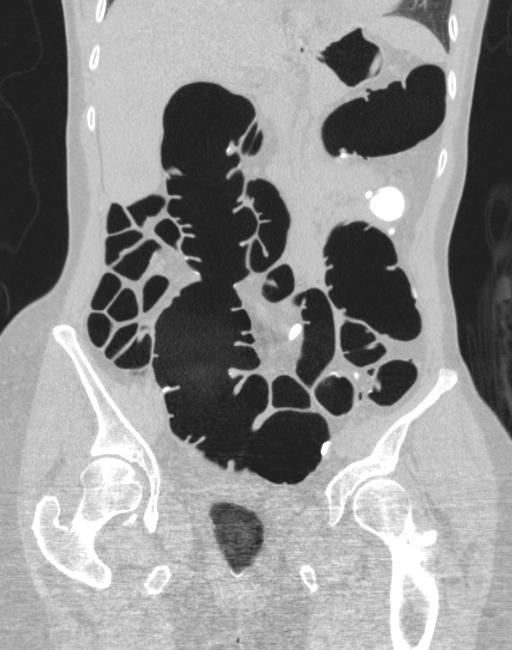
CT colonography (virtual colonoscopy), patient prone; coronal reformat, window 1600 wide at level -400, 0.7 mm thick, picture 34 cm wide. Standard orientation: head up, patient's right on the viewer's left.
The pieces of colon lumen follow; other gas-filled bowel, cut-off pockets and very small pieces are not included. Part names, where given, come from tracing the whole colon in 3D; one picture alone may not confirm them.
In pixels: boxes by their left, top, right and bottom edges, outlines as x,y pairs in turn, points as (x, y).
The open lumen of the colon shows in 9 places.
Colonic loop, across the midline, at outline (195,83,220,86,253,109,236,144,231,138,224,152,238,157,225,179,236,172,242,177,235,199,240,204,231,212,245,207,256,220,252,234,237,243,246,245,247,273,231,285,240,305,229,309,246,312,250,327,239,333,253,341,232,345,252,348,259,362,248,369,230,365,226,374,241,377,234,396,250,376,266,383,267,401,252,420,252,432,278,412,318,414,324,420,328,436,320,460,296,483,276,483,247,466,237,469,232,457,222,466,198,447,205,435,193,442,191,434,177,435,165,395,181,387,162,386,155,374,156,324,183,288,202,280,188,262,202,259,182,249,185,237,196,237,183,230,193,225,179,223,181,218,168,211,169,202,182,196,170,194,167,181,183,172,162,163,165,109,177,91): 5.2 cm wide, gas-filled; some tagged residue lies along the wall. Rectum, near the midline, at outline (227,504,238,506,242,510,242,506,252,512,255,516,255,527,259,526,261,529,259,531,261,534,259,550,253,554,252,558,245,559,249,563,243,571,231,570,227,563,228,560,225,558,231,555,226,552,224,554,218,540,217,529,214,527,215,521,217,521,212,515,215,506): 2.7 cm wide, almost all gas. Colonic loop, near the midline, at (l=243, t=126, r=261, b=153): 0.7 cm wide, gas-filled, no fluid. Colonic loop, on the patient's left, at (l=289, t=324, r=300, b=339): 0.7 cm wide, fluid-filled, almost no gas, tagged (1390 HU). Colonic loop, on the patient's left, at (l=316, t=377, r=352, b=414): 1.9 cm wide, filled with gas. Colonic loop, on the patient's left, at outline (426,65,438,67,444,81,443,118,433,132,406,149,383,155,363,156,344,146,333,155,327,149,323,128,334,111,354,99,368,102,367,90,385,90,395,81,405,90,409,74): 4.2 cm wide, no fluid. Colonic loop, on the patient's left, at (l=325, t=223, r=420, b=339): 3.8 cm wide, no fluid. Colonic loop, on the patient's left, at (l=366, t=188, r=403, b=219): 2.0 cm wide, fluid-filled, almost no gas, tagged (990 HU). Colonic loop, on the patient's left, at outline (394,360,412,364,415,367,415,378,399,398,391,404,379,404,369,395,374,390,378,393,380,392,382,383,378,375,381,366): 2.1 cm wide, gas-filled, no fluid.